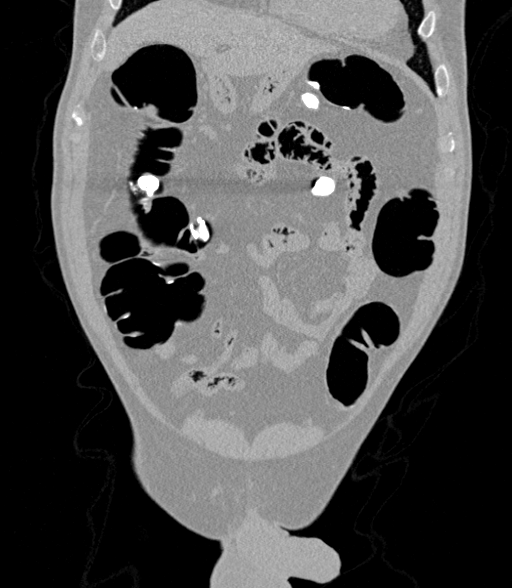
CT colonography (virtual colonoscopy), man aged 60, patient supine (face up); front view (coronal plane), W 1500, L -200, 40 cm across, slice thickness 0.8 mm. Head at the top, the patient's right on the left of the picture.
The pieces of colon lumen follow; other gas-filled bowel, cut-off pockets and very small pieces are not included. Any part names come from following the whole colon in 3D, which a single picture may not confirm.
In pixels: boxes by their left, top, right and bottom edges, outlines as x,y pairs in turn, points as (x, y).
Colon lumen: 10 pieces.
| Part | Side | Place | Width | Content |
| --- | --- | --- | --- | --- |
| ascending colon | on the patient's right | (l=100, t=232, r=139, b=261) | 2.1 cm | filled with gas |
| cecum near the ascending colon | on the patient's right | (l=101, t=258, r=203, b=348) | 3.9 cm | gas, with bright residue at its wall |
| hepatic flexure | on the patient's right | (l=112, t=45, r=196, b=122) | 4.7 cm | gas only |
| transverse colon near the hepatic flexure | on the patient's right | outline (149,128,154,131,174,128,179,131,181,138,179,143,172,147,157,146,159,150,171,153,170,159,155,159,168,164,166,172,155,174,144,171,140,174,155,177,158,185,161,184,161,190,155,195,137,197,133,201,131,187,136,180,130,178,133,174,132,168,139,154,139,144,146,137,145,131) | 1.7 cm | fluid fills about 25%, tagged bright, near 2260 HU, fluid at (l=131, t=175, r=158, b=196) |
| transverse colon | on the patient's right | outline (165,197,177,199,185,208,188,217,186,225,177,234,176,244,186,229,189,230,188,243,195,240,191,225,198,217,209,224,211,234,209,231,206,243,201,247,197,245,196,251,190,252,164,242,156,243,144,234,138,221,139,215,134,211,135,204,141,205,140,208,147,214,152,208,154,199) | 2.8 cm | about 15% fluid, tagged (1200 HU), fluid at (l=191, t=219, r=208, b=242) |
| transverse colon near the left colic (splenic) flexure | on the patient's left | (l=302, t=93, r=318, b=108) | 1.1 cm | filled with fluid, tagged bright, near 2600 HU |
| left colic (splenic) flexure | on the patient's left | outline (350,55,366,57,389,74,402,95,403,106,397,118,389,121,377,118,365,109,363,102,354,108,341,106,328,99,319,88,307,83,318,81,309,78,315,62,337,59,343,68) | 3.4 cm | a little fluid, tagged bright, near 1410 HU, fluid at (l=307, t=82, r=320, b=88) |
| transverse colon | on the patient's left | (l=312, t=176, r=335, b=196) | 1.6 cm | fluid-filled, almost no gas, tagged bright, near 2730 HU |
| sigmoid colon | on the patient's left | outline (372,302,390,307,397,318,398,333,391,343,378,343,377,347,362,327,360,334,367,346,353,338,347,339,366,354,367,360,364,388,352,403,345,405,333,396,327,381,332,348,356,311) | 3.1 cm | no fluid |
| descending colon | on the patient's left | (l=373, t=190, r=438, b=276) | 3.6 cm | gas-filled, no fluid |